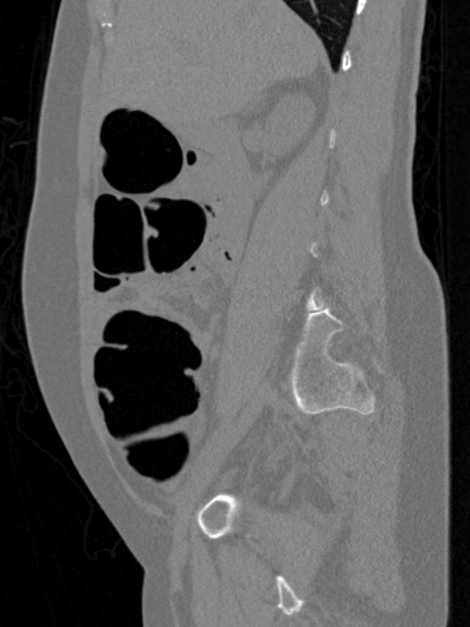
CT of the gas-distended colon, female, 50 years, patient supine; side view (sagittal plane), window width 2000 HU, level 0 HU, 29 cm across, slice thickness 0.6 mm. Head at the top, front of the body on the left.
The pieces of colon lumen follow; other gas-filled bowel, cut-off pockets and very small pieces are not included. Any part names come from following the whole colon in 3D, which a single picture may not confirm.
Positions are pixels; a box gives two corners and an outline is an SVG path.
The plane lies 4 cm right of the midline. 5 separate pieces of colon lumen.
Colonic loop at x1=94 y1=194 x2=143 y2=273: 2.9 cm wide, gas only. Colonic loop at x1=95 y1=310 x2=200 y2=436: 4.5 cm wide, no fluid. Colonic loop at x1=101 y1=109 x2=181 y2=192: 4.2 cm wide, filled with gas. Colonic loop at outline M175 434H182L186 441L190 440L191 435L201 436L196 445V453H192L191 443H187L186 457L172 475L161 480L156 479L153 476L143 475L129 462L130 451L127 447L136 443L171 437Z: 2.3 cm wide, 10% of it is fluid, not tagged, about -20 HU, up to 9 mm deep, fluid at x1=187 y1=435 x2=201 y2=454. Colonic loop at x1=145 y1=198 x2=205 y2=271: 2.9 cm wide, gas only.